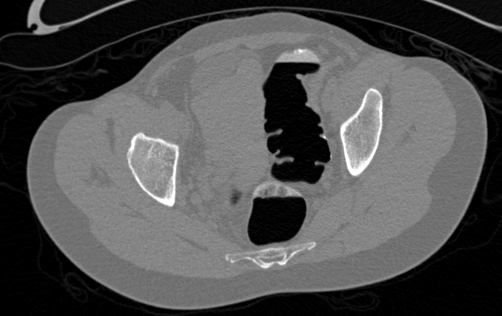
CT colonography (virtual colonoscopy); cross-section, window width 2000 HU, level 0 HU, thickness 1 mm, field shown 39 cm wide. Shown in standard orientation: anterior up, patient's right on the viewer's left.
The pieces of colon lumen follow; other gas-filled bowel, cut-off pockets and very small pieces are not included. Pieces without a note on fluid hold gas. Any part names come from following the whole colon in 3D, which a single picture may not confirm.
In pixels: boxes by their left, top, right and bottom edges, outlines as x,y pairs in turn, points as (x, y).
Patient prone (lying on the front): fluid settles along the front wall.
Level: about 10 cm below the iliac crests. The open lumen of the colon shows in 3 places.
Upper rectum or lowest sigmoid colon, near the midline, at (l=248, t=198, r=305, b=244): 3.4 cm wide. Upper rectum or lowest sigmoid colon, near the midline, at (l=255, t=188, r=300, b=196): 0.6 cm wide, both gas and fluid. Sigmoid colon, near the midline, at (l=264, t=49, r=329, b=182): 3.1 cm wide, about 10% fluid, tagged (360 HU), up to 12 mm deep, fluid at (l=275, t=49, r=319, b=64).